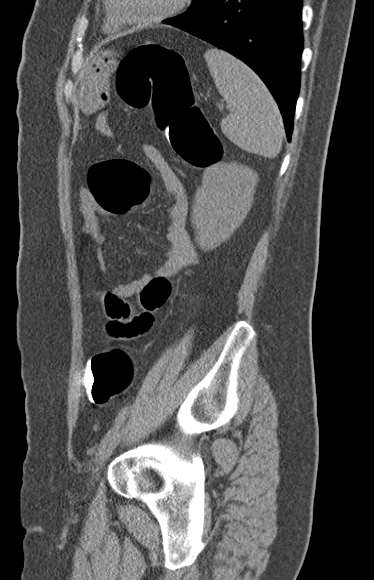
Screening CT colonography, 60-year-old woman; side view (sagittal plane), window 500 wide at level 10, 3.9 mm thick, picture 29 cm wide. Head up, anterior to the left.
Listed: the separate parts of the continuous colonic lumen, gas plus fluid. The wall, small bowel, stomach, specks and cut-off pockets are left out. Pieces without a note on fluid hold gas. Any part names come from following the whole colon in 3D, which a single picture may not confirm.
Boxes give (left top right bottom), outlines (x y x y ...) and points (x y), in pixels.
Patient prone (lying on the front): fluid settles along the front wall.
The plane lies 7 cm left of the midline. Colon lumen: 3 pieces.
Sigmoid-descending junction at (85 351 131 402): 3.1 cm wide, fluid fills about 15%, tagged bright, near 1390 HU, up to 9 mm deep, fluid at (85 363 95 401). Transverse colon at (88 160 148 212): 3.7 cm wide. Descending colon running into the splenic flexure at outline (142 46 156 46 181 57 192 101 180 113 195 108 199 111 219 142 221 151 215 160 197 165 174 148 171 123 168 121 162 127 158 122 151 75 146 78 149 94 143 106 131 105 120 94 117 75 122 61): 3.2 cm wide, gas, with bright residue at its wall.